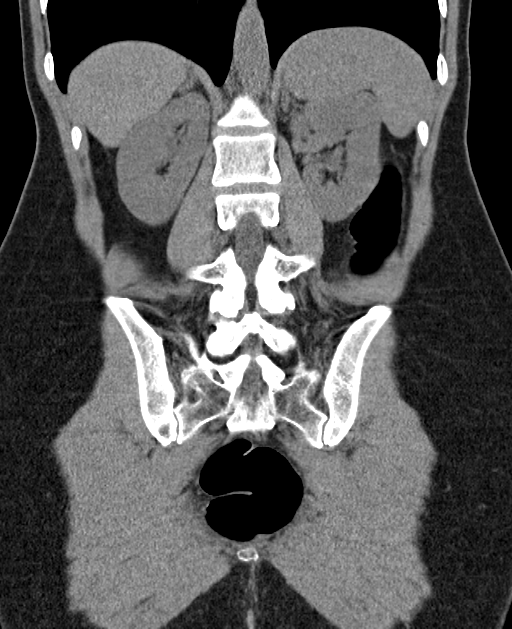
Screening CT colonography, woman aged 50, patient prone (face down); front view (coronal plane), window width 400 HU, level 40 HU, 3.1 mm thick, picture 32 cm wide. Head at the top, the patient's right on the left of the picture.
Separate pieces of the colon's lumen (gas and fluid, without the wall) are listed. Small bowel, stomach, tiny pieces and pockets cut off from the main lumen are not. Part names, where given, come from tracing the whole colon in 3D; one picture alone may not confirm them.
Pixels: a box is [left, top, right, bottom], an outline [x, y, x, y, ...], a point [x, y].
Colon lumen: 2 pieces.
Rectum near the sigmoid colon, near the midline, at [201, 443, 300, 537]: 2.8 cm wide, gas-filled, no fluid. Descending colon, on the patient's left, at outline [388, 173, 392, 173, 396, 183, 395, 229, 389, 244, 384, 249, 378, 254, 363, 258, 366, 251, 360, 247, 362, 242, 355, 236, 353, 224, 360, 212, 365, 210, 368, 201, 384, 184]: 2.4 cm wide, no fluid.